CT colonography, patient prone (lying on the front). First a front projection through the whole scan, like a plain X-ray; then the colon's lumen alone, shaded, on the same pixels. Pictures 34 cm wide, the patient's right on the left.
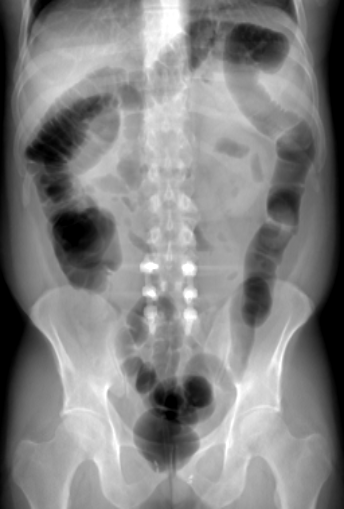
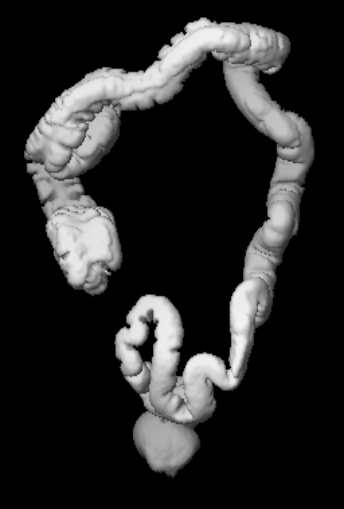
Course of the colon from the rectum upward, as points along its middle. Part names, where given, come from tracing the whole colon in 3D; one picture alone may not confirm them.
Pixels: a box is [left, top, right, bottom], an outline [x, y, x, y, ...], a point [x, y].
Rectum: [164, 468] to [162, 443] to [179, 412] to [173, 399].
Upper rectum or lowest sigmoid colon: [173, 399] to [191, 389] to [193, 398].
Sigmoid colon: [193, 398] to [156, 403] to [147, 375] to [136, 376] to [125, 348] to [139, 318] to [169, 316] to [166, 353] to [161, 388] to [182, 415] to [202, 397] to [205, 366] to [237, 370] to [241, 332] to [246, 294].
Junction of the sigmoid and descending colon: [246, 294] to [258, 310] to [262, 294] to [257, 274].
Descending colon: [257, 274] to [269, 244] to [288, 219] to [284, 200] to [294, 164] to [293, 136] to [264, 114] to [245, 81] to [239, 57].
Splenic flexure: [239, 57] to [259, 40] to [275, 52] to [269, 52].
Transverse colon: [269, 52] to [237, 41] to [200, 38] to [178, 68] to [147, 91] to [110, 86] to [76, 104] to [57, 137] to [60, 167] to [88, 146] to [100, 129].
Right colic (hepatic) flexure: [100, 129] to [94, 108] to [72, 127].
Ascending colon: [72, 127] to [48, 158] to [61, 193] to [80, 226] to [81, 233].
Cecum-ascending junction: [81, 233] to [80, 234].
Cecum: [80, 234] to [88, 257] to [91, 265].
The colon measures 192 cm along its middle. It holds 1,590 mL of gas and 80 mL of fluid. Most fluid lies in the transverse colon (30 mL). The lumen is widest in the cecum (3.4 cm). Above the iliac crests, the splenic flexure rises 24 cm and the hepatic flexure 17 cm.